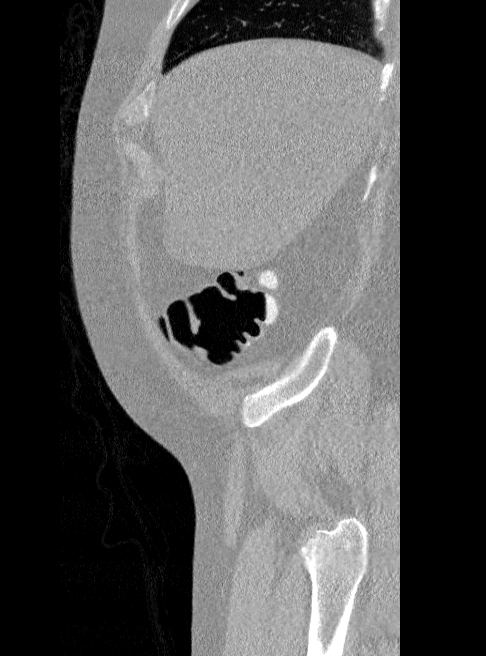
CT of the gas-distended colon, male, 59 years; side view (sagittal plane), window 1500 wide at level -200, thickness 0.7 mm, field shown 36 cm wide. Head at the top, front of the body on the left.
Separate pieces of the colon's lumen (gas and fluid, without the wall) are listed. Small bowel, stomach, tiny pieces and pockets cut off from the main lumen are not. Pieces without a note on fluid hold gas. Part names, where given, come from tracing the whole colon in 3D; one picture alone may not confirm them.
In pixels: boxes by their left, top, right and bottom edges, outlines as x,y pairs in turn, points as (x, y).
Position: supine (face up), as the fluid layers on the posterior side.
The plane lies 14 cm right of the midline. One piece of colon lumen.
1. Loop of colon: outline (224,273,233,278,236,290,270,295,275,301,276,315,270,324,262,326,261,334,243,331,244,343,234,339,237,351,229,352,229,360,215,363,209,359,207,349,193,343,189,347,174,336,168,309,181,301,187,311,189,330,194,337,198,335,201,319,190,296,215,287,223,298,235,301,236,294,217,280); 3.2 cm wide; fluid fills about 10%, tagged (400 HU), fluid at (l=256, t=293, r=276, b=333).